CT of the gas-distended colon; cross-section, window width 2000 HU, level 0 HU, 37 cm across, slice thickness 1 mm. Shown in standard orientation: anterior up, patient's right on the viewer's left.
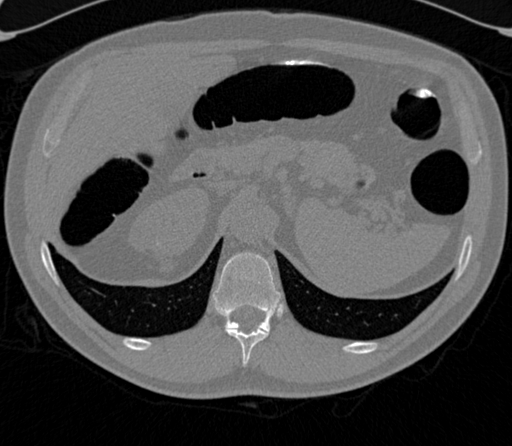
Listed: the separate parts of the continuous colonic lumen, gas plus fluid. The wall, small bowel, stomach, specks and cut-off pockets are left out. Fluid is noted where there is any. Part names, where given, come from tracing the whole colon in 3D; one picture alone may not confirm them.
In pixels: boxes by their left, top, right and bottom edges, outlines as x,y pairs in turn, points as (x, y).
Patient prone (lying on the front): fluid settles along the front wall.
The slice lies about 15 cm above the iliac crests. 4 separate pieces of colon lumen.
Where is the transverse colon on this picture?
Across the midline, (l=193, t=60, r=353, b=129), 4.2 cm wide, a little fluid, tagged (570 HU), up to 5 mm deep, fluid at (l=280, t=60, r=321, b=66); on the patient's left, (l=391, t=91, r=439, b=138), 2.8 cm wide, gas, with bright residue at its wall.
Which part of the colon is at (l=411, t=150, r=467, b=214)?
Descending colon, 4.0 cm wide.
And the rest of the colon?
Hepatic flexure, on the patient's right, outline (113,159,126,163,130,160,139,166,147,173,147,182,136,192,133,202,121,212,112,212,110,223,87,242,67,243,60,228,71,203,82,184), 3.4 cm wide.
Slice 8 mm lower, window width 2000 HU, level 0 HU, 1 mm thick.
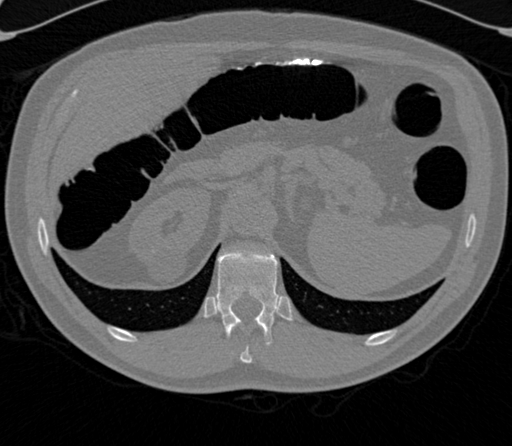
The open lumen of the colon shows in 5 places.
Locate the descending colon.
On the patient's left, (l=415, t=146, r=465, b=208), 3.5 cm wide.
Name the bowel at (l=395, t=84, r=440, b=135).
Transverse colon, 3.1 cm wide.
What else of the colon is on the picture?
Transverse colon running into the hepatic flexure, on the patient's right, outline (144,135,155,139,169,153,165,162,158,161,160,171,152,177,141,166,139,172,149,181,142,196,131,199,125,213,89,245,65,247,57,235,63,210,61,186,68,187,69,181,74,184,83,170,94,173,99,155), 4.0 cm wide.
Transverse colon near the hepatic flexure, on the patient's right, outline (181,109,184,110,200,135,199,139,193,146,186,149,179,148,174,139,168,134,166,136,168,138,167,143,171,145,168,146,156,133,165,127,164,120,167,117), 1.8 cm wide.
Transverse colon, across the midline, (l=187, t=58, r=355, b=133), 4.1 cm wide, fluid fills about 5%, tagged (1100 HU), up to 7 mm deep, fluid at (l=276, t=58, r=322, b=66).
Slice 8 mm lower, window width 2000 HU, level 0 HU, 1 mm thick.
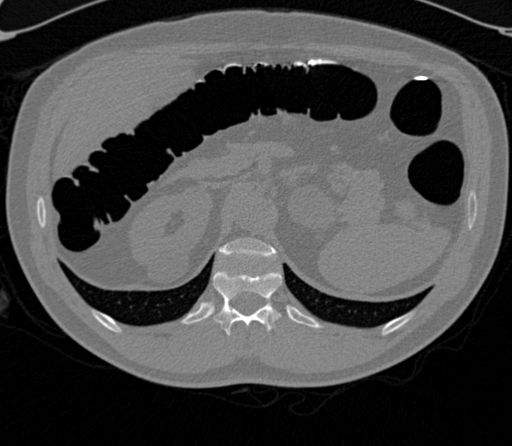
The open lumen of the colon shows in 3 places.
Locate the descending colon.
On the patient's left, (l=408, t=141, r=463, b=204), 3.7 cm wide.
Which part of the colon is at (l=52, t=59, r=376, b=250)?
Transverse colon running into the hepatic flexure, 3.8 cm wide, under 5% fluid, contrast-tagged, about 660 HU, up to 8 mm deep, fluid at (l=294, t=59, r=336, b=69).
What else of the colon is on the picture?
Transverse colon, on the patient's left, (l=391, t=80, r=440, b=135), 3.5 cm wide, gas-filled; some tagged residue lies along the wall.